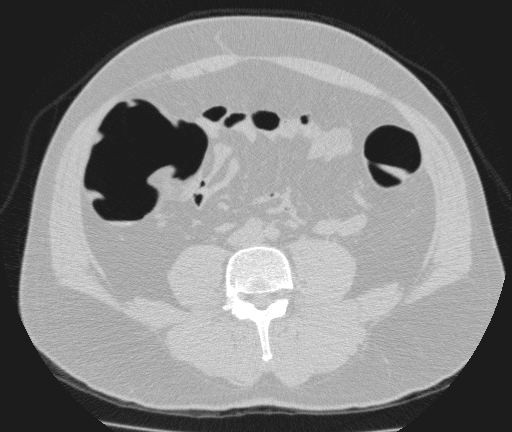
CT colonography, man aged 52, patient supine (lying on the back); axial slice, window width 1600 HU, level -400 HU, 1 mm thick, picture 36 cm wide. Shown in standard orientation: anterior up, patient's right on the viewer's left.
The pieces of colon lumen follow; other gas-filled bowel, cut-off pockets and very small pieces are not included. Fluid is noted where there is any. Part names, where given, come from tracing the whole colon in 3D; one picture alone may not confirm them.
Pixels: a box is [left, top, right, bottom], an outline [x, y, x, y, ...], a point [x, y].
The slice lies about 1 cm above the top of the iliac crests. Colon lumen: 2 pieces.
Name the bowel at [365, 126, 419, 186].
Descending colon near the sigmoid colon, 2.7 cm wide.
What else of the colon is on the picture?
Cecum near the ascending colon, on the patient's right, outline [136, 100, 152, 105, 175, 128, 181, 121, 195, 124, 206, 137, 206, 147, 196, 170, 183, 179, 174, 176, 176, 168, 172, 164, 150, 173, 145, 181, 156, 191, 155, 203, 134, 223, 118, 227, 108, 223, 95, 209, 93, 202, 105, 197, 85, 185, 85, 174, 93, 147, 104, 137, 99, 128, 106, 116, 119, 103, 129, 108, 138, 104], 4.8 cm wide, a trace of fluid.
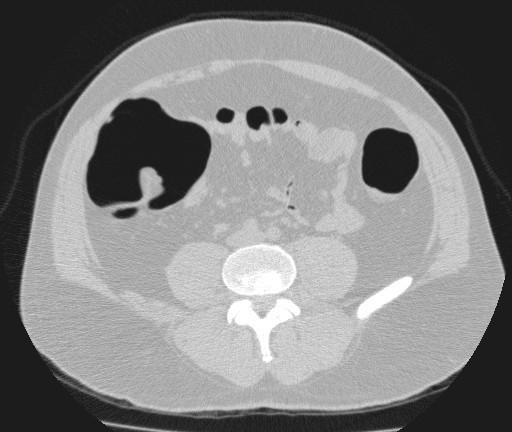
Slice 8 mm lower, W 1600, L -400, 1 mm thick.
3 separate pieces of colon lumen.
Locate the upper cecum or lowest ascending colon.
Cecum near the ascending colon, on the patient's right, [87, 98, 210, 208], 4.4 cm wide; on the patient's right, [114, 208, 135, 217], 0.5 cm wide.
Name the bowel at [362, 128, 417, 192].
Sigmoid-descending junction, 3.8 cm wide.
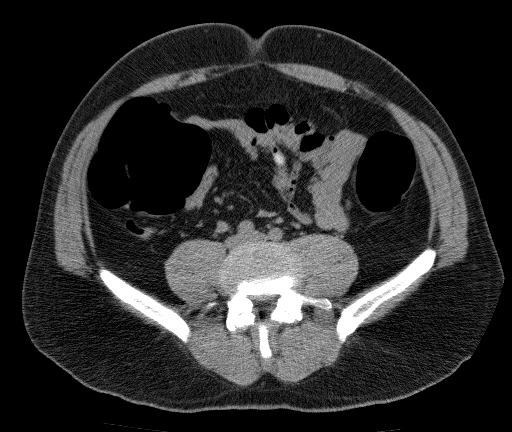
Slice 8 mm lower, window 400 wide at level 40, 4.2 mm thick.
The open lumen of the colon shows in 2 places.
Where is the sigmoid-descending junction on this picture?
On the patient's left, [358, 133, 413, 209], 3.7 cm wide.
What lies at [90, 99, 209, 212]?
Cecum near the ascending colon, 5.0 cm wide.